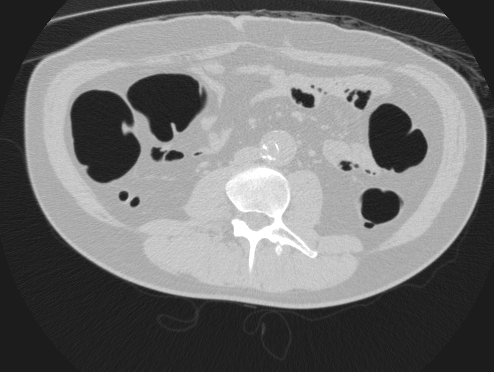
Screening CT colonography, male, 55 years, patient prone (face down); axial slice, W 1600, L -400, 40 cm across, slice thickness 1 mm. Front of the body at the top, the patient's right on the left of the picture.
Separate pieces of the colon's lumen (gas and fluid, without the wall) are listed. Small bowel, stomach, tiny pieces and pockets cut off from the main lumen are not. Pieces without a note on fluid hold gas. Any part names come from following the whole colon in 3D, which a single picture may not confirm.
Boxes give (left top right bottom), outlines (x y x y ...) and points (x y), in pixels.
Height: about 4 cm above the top of the iliac crests. Colon lumen: 4 pieces.
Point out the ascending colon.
On the patient's right, (71 91 139 181), 4.0 cm wide.
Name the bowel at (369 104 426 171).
Transverse colon, 3.2 cm wide.
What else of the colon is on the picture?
Transverse colon, on the patient's right, outline (161 74 188 76 196 81 198 95 201 97 204 94 202 106 182 130 178 130 173 121 169 123 172 136 168 140 156 136 149 118 136 109 128 97 130 87 139 80), 3.8 cm wide.
Descending colon, on the patient's left, (362 189 399 223), 2.4 cm wide.